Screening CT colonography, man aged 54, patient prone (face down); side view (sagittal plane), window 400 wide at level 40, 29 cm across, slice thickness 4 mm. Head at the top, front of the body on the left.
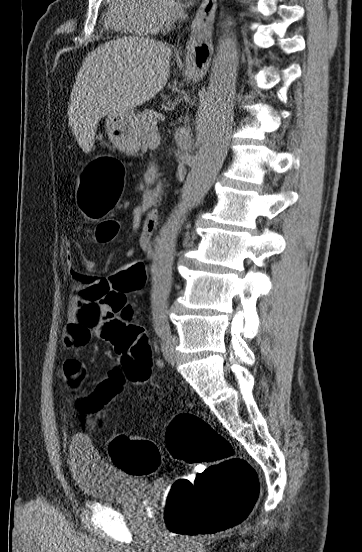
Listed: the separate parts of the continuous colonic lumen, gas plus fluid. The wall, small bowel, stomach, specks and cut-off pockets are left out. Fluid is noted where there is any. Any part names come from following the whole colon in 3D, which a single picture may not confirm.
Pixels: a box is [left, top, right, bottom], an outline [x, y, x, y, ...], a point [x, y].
The plane lies 2 cm left of the midline. Colon lumen: 4 pieces.
1. Transverse colon: [78, 158, 123, 217]; 3.1 cm wide.
2. Sigmoid colon: [110, 438, 158, 474]; 2.7 cm wide.
3. Rectum: [162, 460, 257, 533]; 4.4 cm wide; under 5% fluid, tagged bright, near 220 HU, up to 6 mm deep, fluid at [164, 491, 171, 498].
4. Rectum near the sigmoid colon: [168, 414, 231, 462]; 3.4 cm wide.